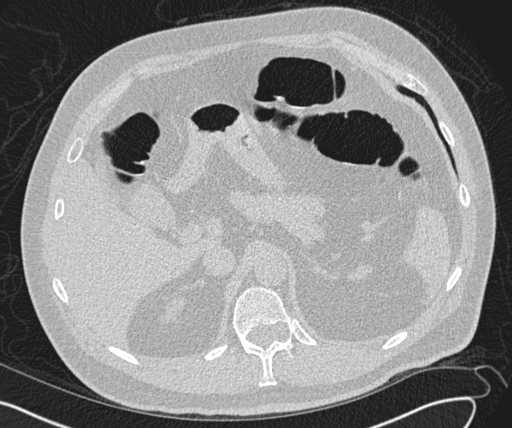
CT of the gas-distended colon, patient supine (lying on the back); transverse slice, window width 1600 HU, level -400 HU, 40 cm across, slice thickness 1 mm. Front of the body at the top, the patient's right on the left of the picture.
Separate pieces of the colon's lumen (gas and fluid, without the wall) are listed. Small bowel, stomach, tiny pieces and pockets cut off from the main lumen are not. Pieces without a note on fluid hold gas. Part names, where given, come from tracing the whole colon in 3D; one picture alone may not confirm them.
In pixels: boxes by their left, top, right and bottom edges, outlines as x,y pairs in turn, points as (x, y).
The slice lies about 16 cm above the iliac crests. The open lumen of the colon shows in 6 places.
1. Hepatic flexure, on the patient's right: outline (138,113,151,118,157,126,158,136,151,144,149,151,145,152,148,158,132,162,143,166,142,172,135,173,114,165,111,153,106,148,105,141,107,140,104,134,107,134,109,138,114,135,116,129); 2.8 cm wide.
2. Transverse colon, on the patient's left: (l=254, t=58, r=333, b=105); 3.6 cm wide.
3. Transverse colon, near the midline: outline (258,107,264,109,273,108,278,114,284,113,289,117,294,116,295,119,291,124,287,124,284,128,282,128,279,124,282,121,281,119,276,118,275,120,273,120,274,118,272,117,266,120,259,120,255,114); 0.9 cm wide.
4. Transverse colon near the splenic flexure, on the patient's left: (l=297, t=111, r=402, b=165); 3.8 cm wide.
5. Transverse colon, on the patient's left: (l=335, t=70, r=344, b=96); 0.7 cm wide.
6. Splenic flexure, on the patient's left: (l=399, t=158, r=416, b=174); 1.1 cm wide.